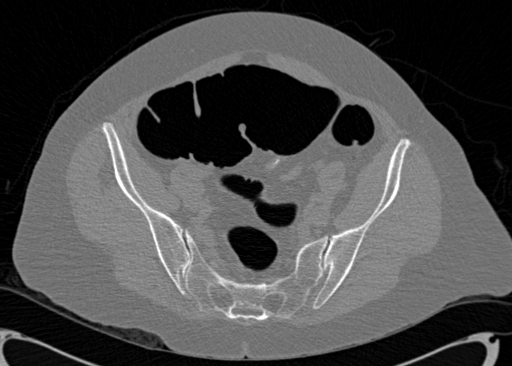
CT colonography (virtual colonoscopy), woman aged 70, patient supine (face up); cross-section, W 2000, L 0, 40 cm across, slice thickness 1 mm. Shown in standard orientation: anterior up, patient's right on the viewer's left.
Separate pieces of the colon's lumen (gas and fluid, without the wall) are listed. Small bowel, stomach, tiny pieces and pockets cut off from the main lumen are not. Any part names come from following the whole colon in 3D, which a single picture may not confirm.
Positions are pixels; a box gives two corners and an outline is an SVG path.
The slice lies about 7 cm below the top of the iliac crests. Colon lumen: 4 pieces.
Colonic loop, across the midline, at x1=137 y1=65 x2=338 y2=167: 5.8 cm wide, gas only. Colonic loop, near the midline, at outline M232 175L240 176L245 181L249 180L250 183L254 181L260 183L262 187L255 195V198L262 203L270 206L294 205L292 220L285 225H275L267 222L256 210V199L246 197L223 183V178Z: 1.5 cm wide, gas-filled, no fluid. Colonic loop, near the midline, at x1=229 y1=227 x2=276 y2=269: 2.7 cm wide, filled with gas. Colonic loop, on the patient's left, at x1=333 y1=105 x2=373 y2=145: 2.6 cm wide, gas-filled, no fluid.